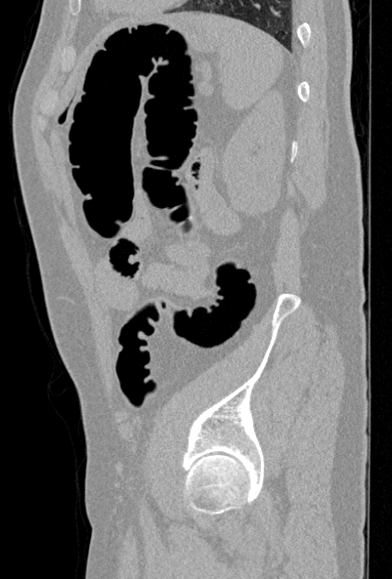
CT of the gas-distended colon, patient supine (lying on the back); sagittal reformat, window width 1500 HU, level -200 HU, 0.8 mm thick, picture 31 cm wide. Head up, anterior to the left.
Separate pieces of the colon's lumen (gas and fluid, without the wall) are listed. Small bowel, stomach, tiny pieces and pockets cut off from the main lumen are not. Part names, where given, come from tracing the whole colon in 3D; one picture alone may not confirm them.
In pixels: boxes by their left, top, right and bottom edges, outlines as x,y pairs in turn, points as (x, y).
The plane lies 9 cm left of the midline. The open lumen of the colon shows in 4 places.
1. Stretch from the descending colon to the transverse colon: outline (154,24,168,28,166,35,177,32,185,43,193,93,182,109,196,114,194,135,177,168,151,163,169,159,148,151,145,105,155,97,149,80,169,64,153,55,152,69,137,75,140,95,129,139,131,212,126,220,114,220,117,231,105,237,91,227,83,205,93,197,73,175,80,167,69,151,74,111,86,94,93,57,107,50,108,38); 4.6 cm wide; no fluid.
2. Sigmoid colon: outline (147,306,154,306,157,320,147,317,146,321,153,328,152,332,146,334,138,330,136,336,146,342,139,345,138,349,142,353,147,351,149,358,143,366,148,370,148,374,142,381,145,384,151,380,154,386,145,392,141,403,135,405,124,393,116,369,119,355,124,347,119,337,122,328); 2.1 cm wide; gas only.
3. Descending colon: outline (145,168,167,170,170,171,172,177,177,178,174,184,177,187,180,185,185,197,184,204,187,216,184,219,176,220,171,218,171,214,182,203,171,207,158,207,151,202,148,193,143,188,143,172); 2.3 cm wide; no fluid.
4. Descending colon near the sigmoid colon: outline (225,264,232,264,236,270,248,273,246,281,254,286,255,292,253,305,231,336,217,344,203,346,176,332,175,315,184,311,190,318,198,307,203,307,209,314,213,311,211,306,220,304,217,300,222,300,224,296,218,293,221,287,217,284,217,272); 2.5 cm wide; no fluid.